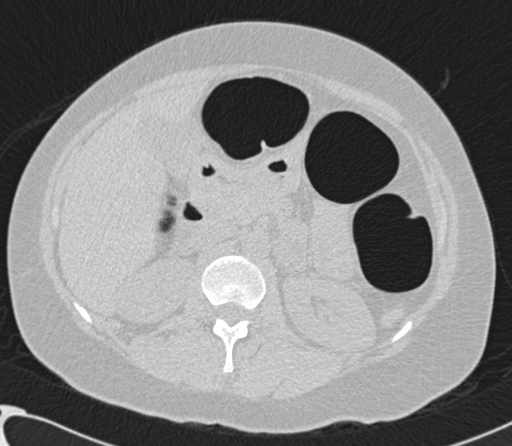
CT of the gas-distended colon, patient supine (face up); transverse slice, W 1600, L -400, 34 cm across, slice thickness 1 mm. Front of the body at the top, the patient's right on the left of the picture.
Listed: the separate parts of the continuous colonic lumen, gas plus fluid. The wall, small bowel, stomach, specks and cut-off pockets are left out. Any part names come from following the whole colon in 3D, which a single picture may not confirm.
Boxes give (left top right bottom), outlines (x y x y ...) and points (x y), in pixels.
Height: about 11 cm above the top of the iliac crests. The open lumen of the colon shows in 3 places.
1. Colon, near the midline: (202 77 308 158); 4.6 cm wide; filled with gas.
2. Colon, on the patient's left: (305 112 398 202); 5.6 cm wide; gas-filled, no fluid.
3. Colon, on the patient's left: (353 194 431 291); 4.8 cm wide; filled with gas.
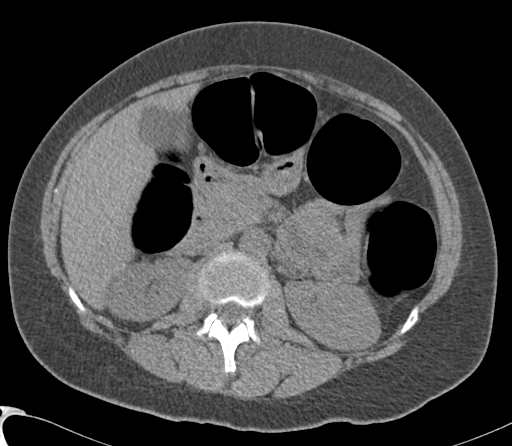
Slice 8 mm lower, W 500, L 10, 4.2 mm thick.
The open lumen of the colon shows in 5 places.
1. Colon, on the patient's right: (136 167 190 250); 3.3 cm wide; gas-filled, no fluid.
2. Colon, near the midline: (194 79 257 164); 3.7 cm wide; no fluid.
3. Colon, on the patient's left: (252 74 314 153); 3.8 cm wide; no fluid.
4. Colon, on the patient's left: (308 116 399 203); 5.4 cm wide; gas-filled, no fluid.
5. Colon, on the patient's left: (369 204 434 286); 4.2 cm wide; filled with gas.
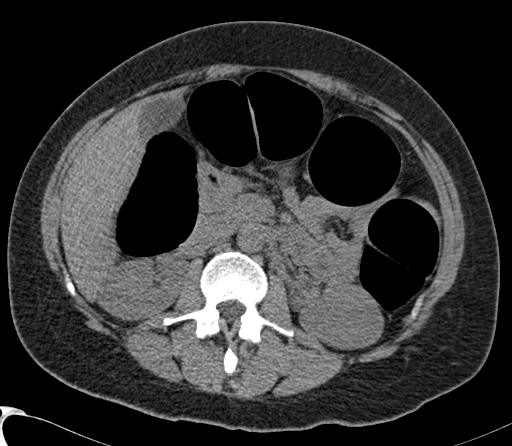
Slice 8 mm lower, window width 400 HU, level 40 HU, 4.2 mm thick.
Colon lumen: 6 pieces.
1. Colon, on the patient's right: (120 136 196 254); 4.6 cm wide; gas only.
2. Colon, near the midline: (189 82 254 165); 3.7 cm wide; no fluid.
3. Colon, on the patient's left: (246 73 320 158); 4.1 cm wide; gas-filled, no fluid.
4. Colon, on the patient's left: (310 118 397 204); 5.5 cm wide; no fluid.
5. Colon, on the patient's left: outline (368 249 400 270 420 279 420 284 415 291 397 304 386 305 380 302 363 284 362 268); 2.5 cm wide; gas only.
6. Colon, on the patient's left: (370 200 437 272); 3.6 cm wide; no fluid.